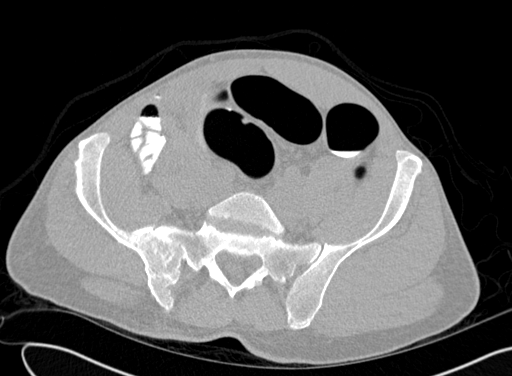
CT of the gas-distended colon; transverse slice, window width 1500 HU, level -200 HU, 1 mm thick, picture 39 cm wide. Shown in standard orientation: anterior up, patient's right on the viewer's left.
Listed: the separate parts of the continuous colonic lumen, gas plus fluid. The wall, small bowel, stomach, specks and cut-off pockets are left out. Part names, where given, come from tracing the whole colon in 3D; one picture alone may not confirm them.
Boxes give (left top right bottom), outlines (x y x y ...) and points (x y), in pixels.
Position: supine, as the fluid layers on the back side.
Height: about 5 cm below the top of the iliac crests. Colon lumen: 3 pieces.
| Part | Side | Place | Width | Content |
| --- | --- | --- | --- | --- |
| sigmoid colon | near the midline | outline (217 109 235 112 241 116 242 124 253 124 263 132 273 151 271 168 265 174 255 177 249 175 209 146 204 134 204 124 207 115) | 3.2 cm | gas only |
| sigmoid colon | near the midline | outline (246 76 271 78 307 99 321 118 318 136 308 143 290 141 241 107 233 96 231 85) | 3.4 cm | no fluid |
| sigmoid colon | on the patient's left | (326 104 377 156) | 3.6 cm | about 10% fluid, tagged bright, near 880 HU, up to 6 mm deep, fluid at (332 149 361 156) |